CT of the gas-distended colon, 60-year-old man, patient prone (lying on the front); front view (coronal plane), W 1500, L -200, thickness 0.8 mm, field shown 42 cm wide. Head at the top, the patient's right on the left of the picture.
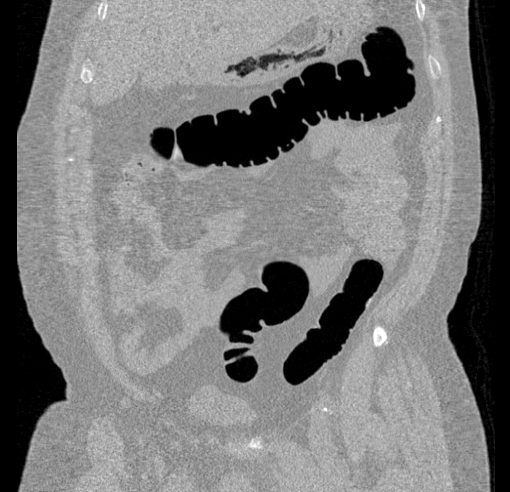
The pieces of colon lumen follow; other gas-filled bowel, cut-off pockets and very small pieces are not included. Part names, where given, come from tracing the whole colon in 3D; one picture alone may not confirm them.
In pixels: boxes by their left, top, right and bottom edges, outlines as x,y pairs in turn, points as (x, y).
Colon lumen: 5 pieces.
| Part | Side | Place | Width | Content |
| --- | --- | --- | --- | --- |
| transverse colon | on the patient's right | (l=151, t=128, r=173, b=157) | 1.8 cm | filled with gas |
| left colic (splenic) flexure running into the transverse colon | across the midline | outline (380,27,399,37,412,64,406,72,414,93,405,105,382,116,377,111,368,120,363,112,360,119,348,110,333,119,325,108,324,116,316,110,315,124,301,118,307,128,300,140,291,138,287,150,277,145,277,155,258,164,250,159,245,166,225,160,199,165,185,159,176,132,182,124,211,115,216,126,218,113,233,109,249,115,250,105,266,96,276,108,272,94,284,94,285,83,295,77,303,87,301,74,312,64,331,64,340,81,338,64,355,60,369,77,362,45) | 4.1 cm | gas only |
| sigmoid colon | near the midline | outline (278,262,289,263,304,272,308,290,303,304,281,322,267,324,260,318,257,321,260,329,243,329,240,332,252,338,250,343,230,341,230,334,221,328,225,308,249,289,257,288,266,293,269,290,262,279,264,269) | 3.2 cm | no fluid |
| sigmoid colon | near the midline | (l=224, t=349, r=257, b=381) | 1.9 cm | almost all gas |
| sigmoid colon near the descending colon | on the patient's left | outline (363,260,372,260,381,267,381,279,375,290,348,329,340,349,312,374,292,384,285,377,284,363,307,339,311,329,321,328,319,320,323,312,336,295,344,292,352,267) | 2.5 cm | filled with gas |